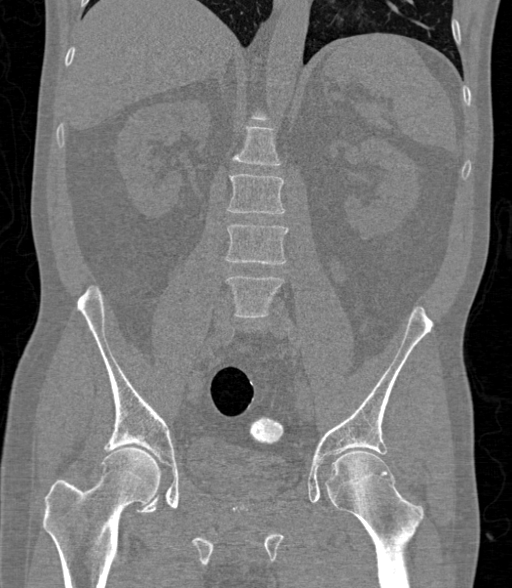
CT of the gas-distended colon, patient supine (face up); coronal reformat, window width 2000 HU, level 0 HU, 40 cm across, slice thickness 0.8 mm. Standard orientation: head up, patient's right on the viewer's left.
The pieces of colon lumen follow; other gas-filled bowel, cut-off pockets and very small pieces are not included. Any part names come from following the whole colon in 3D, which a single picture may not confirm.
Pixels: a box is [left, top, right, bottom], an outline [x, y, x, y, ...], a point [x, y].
2 separate pieces of colon lumen.
1. Sigmoid colon, near the midline: [211, 367, 252, 415]; 3.1 cm wide; gas only.
2. Sigmoid colon, near the midline: [250, 418, 283, 443]; 1.9 cm wide; fluid-filled, almost no gas, tagged bright, near 830 HU.